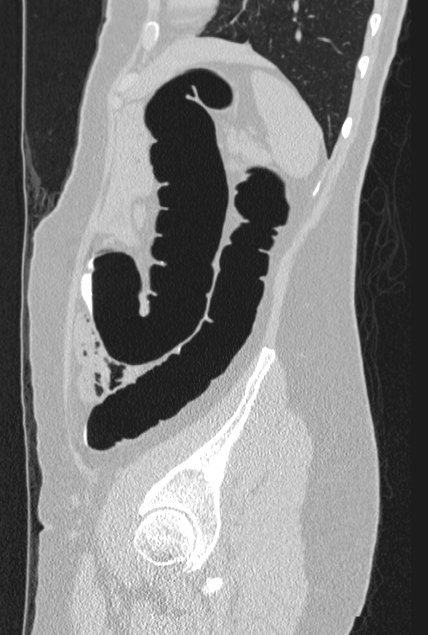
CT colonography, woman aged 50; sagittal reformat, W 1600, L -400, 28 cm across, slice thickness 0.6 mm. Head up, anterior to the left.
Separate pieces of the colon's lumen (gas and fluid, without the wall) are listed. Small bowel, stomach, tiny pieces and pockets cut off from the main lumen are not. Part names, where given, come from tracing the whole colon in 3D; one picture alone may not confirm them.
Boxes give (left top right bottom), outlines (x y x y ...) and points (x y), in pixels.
The fluid lies against the anterior wall of the bowel, so the patient is prone (lying on the front).
The plane lies 8 cm left of the midline. 2 separate pieces of colon lumen.
1. Splenic flexure running into the transverse colon: outline (195 69 218 76 231 92 221 108 206 105 194 84 193 95 184 95 213 123 227 187 211 285 202 316 187 337 155 359 131 364 109 354 81 280 92 256 128 255 139 275 138 315 150 312 148 296 158 295 150 270 167 264 154 257 152 247 163 236 156 231 159 213 169 209 160 204 158 191 169 182 155 177 150 150 158 139 145 113 163 85); 4.1 cm wide; a little fluid, tagged (610 HU), up to 10 mm deep, fluid at (81 256 95 317).
2. Descending colon near the sigmoid colon: outline (253 168 266 169 277 176 288 209 285 222 272 227 276 233 270 236 271 246 257 249 267 255 267 268 258 277 263 284 262 294 244 342 225 369 172 416 159 418 135 437 122 437 107 448 85 443 84 428 96 406 118 390 133 385 138 377 160 366 170 355 179 355 182 346 200 331 205 321 214 322 208 313 221 270 221 254 232 243 236 229 250 221 235 205 237 186 250 177 248 170); 3.2 cm wide; under 5% fluid, tagged bright, near 320 HU, up to 3 mm deep, fluid at (84 427 87 443).